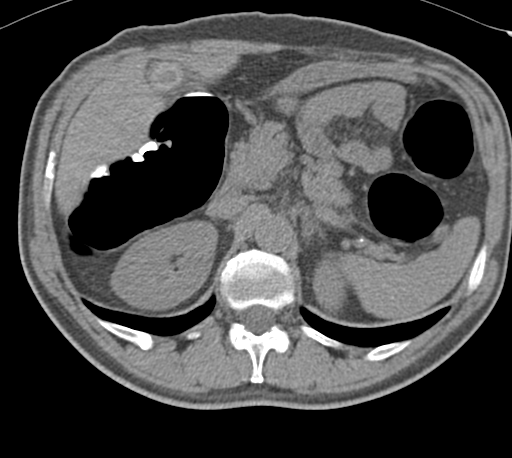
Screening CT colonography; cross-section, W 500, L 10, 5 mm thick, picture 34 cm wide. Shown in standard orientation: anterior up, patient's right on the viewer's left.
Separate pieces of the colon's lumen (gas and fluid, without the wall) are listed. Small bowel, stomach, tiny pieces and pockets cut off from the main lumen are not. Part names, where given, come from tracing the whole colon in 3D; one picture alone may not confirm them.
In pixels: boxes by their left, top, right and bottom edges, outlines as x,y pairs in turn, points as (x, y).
The fluid lies against the front wall of the bowel, so the patient is prone (lying on the front).
Height: about 12 cm above the top of the iliac crests. 3 separate pieces of colon lumen.
Transverse colon running into the right colic (hepatic) flexure, on the patient's right, at outline (197,92,209,93,226,112,220,172,207,197,182,214,137,230,107,248,77,235,70,219,91,194,92,183,98,179,94,175,102,169,110,178,111,167,128,159,132,164,132,156,147,143,155,143,158,152,162,146,171,150,171,137,158,139,167,126,161,125,154,133,154,125,187,94): 4.7 cm wide, about 5% fluid, contrast-tagged, about 880 HU, fluid at (l=187, t=92, r=210, b=97), (l=131, t=142, r=157, b=163) and (l=94, t=169, r=106, b=179). Descending colon, on the patient's left, at (l=370, t=175, r=440, b=236): 3.6 cm wide, gas only. Transverse colon, on the patient's left, at (l=414, t=101, r=471, b=170): 3.6 cm wide, gas only.